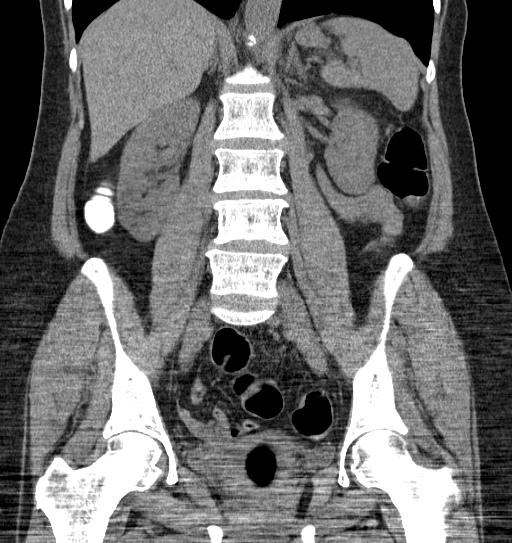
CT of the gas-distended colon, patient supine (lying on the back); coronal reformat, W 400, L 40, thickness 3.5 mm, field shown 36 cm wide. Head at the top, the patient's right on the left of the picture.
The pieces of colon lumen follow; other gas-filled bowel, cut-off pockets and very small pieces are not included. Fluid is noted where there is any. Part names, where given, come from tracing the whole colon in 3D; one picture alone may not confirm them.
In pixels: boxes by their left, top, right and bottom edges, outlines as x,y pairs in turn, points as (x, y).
Colon lumen: 6 pieces.
1. Ascending colon near the right colic (hepatic) flexure, on the patient's right: (l=84, t=188, r=113, b=232); 2.0 cm wide; fluid-filled, almost no gas, tagged bright, near 860 HU.
2. Sigmoid colon, near the midline: outline (226,329,230,329,235,336,237,336,245,343,247,347,247,355,244,362,241,366,235,367,233,369,231,369,230,365,232,360,234,360,238,355,238,352,223,352,218,355,217,360,213,352,216,336,221,330); 1.5 cm wide.
3. Sigmoid colon, near the midline: outline (269,388,275,389,279,394,278,396,281,400,279,410,273,415,265,417,256,411,248,409,247,406,249,403); 1.7 cm wide.
4. Rectum, near the midline: (l=250, t=453, r=271, b=478); 1.1 cm wide.
5. Sigmoid colon, on the patient's left: (l=294, t=400, r=329, b=433); 1.7 cm wide.
6. Descending colon, on the patient's left: (l=379, t=130, r=426, b=195); 2.3 cm wide.